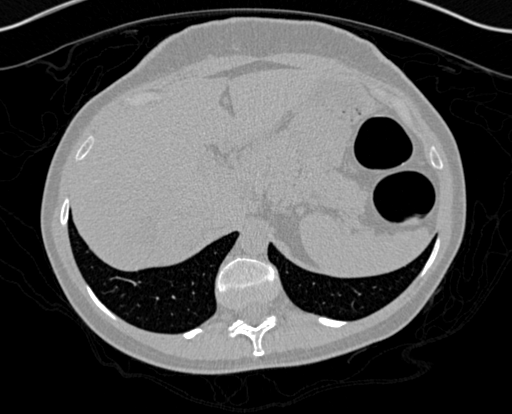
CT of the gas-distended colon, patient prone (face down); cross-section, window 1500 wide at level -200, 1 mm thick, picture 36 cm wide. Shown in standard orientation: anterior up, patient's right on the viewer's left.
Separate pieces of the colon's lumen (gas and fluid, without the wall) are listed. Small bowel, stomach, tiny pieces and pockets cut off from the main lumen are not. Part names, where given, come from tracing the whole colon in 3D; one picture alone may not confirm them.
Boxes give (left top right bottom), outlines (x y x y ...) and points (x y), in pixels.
The slice lies about 14 cm above the iliac crests. The open lumen of the colon shows in 2 places.
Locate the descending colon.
On the patient's left, (374 172 434 221), 3.1 cm wide, gas-filled, no fluid.
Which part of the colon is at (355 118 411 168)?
Splenic flexure running into the transverse colon, 3.5 cm wide, gas-filled, no fluid.
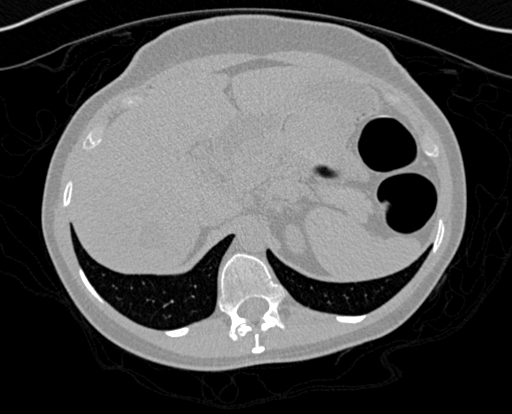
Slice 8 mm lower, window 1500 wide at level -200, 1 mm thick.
The open lumen of the colon shows in 2 places.
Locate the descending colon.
On the patient's left, (377 174 436 232), 3.3 cm wide, no fluid.
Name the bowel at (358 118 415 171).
Transverse colon near the splenic flexure, 3.6 cm wide, gas only.
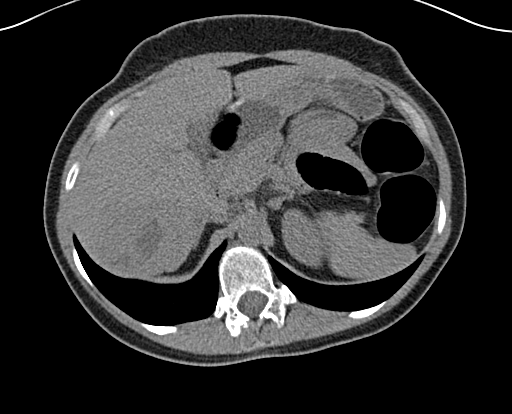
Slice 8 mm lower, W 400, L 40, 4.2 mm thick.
The open lumen of the colon shows in 3 places.
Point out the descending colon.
On the patient's left, (378 177 434 240), 3.5 cm wide, gas only.
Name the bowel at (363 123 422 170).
Transverse colon near the splenic flexure, 3.1 cm wide, gas-filled, no fluid.
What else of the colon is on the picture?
Transverse colon running into the right colic (hepatic) flexure, near the midline, (216 129 227 145), 0.6 cm wide, gas only.